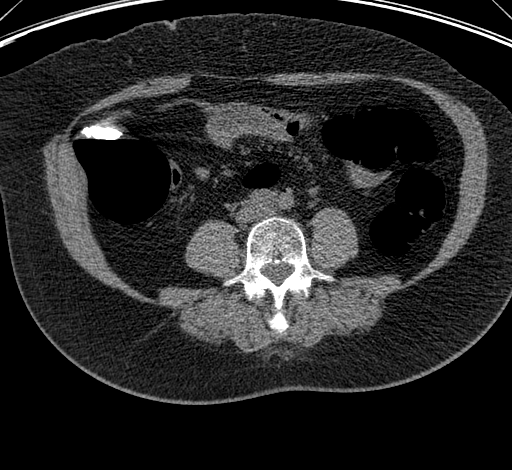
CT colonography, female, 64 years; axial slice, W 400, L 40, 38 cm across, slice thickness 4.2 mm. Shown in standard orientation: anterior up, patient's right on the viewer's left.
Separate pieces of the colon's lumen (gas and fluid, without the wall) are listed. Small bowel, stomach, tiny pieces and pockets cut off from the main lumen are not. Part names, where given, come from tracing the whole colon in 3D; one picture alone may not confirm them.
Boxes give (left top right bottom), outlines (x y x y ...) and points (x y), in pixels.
Position: prone (lying on the front), as the fluid layers on the front side.
Height: about 2 cm above the top of the iliac crests. Colon lumen: 5 pieces.
| Part | Side | Place | Width | Content |
| --- | --- | --- | --- | --- |
| cecum | on the patient's right | (75 127 168 222) | 5.6 cm | about 10% fluid, tagged bright, near 860 HU, up to 12 mm deep, fluid at (76 127 132 142) |
| sigmoid colon | near the midline | (249 167 275 185) | 1.2 cm | gas only |
| transverse colon | on the patient's left | (325 107 432 166) | 3.0 cm | filled with gas |
| descending colon | on the patient's left | outline (393 207 404 212 413 220 417 216 426 223 424 227 420 226 417 229 417 232 410 240 404 239 403 242 406 248 402 251 385 250 376 243 373 237 372 227 375 221 384 211) | 2.5 cm | filled with gas |
| descending colon | on the patient's left | outline (412 172 423 172 426 174 422 178 423 180 429 183 437 181 441 185 443 202 437 210 439 214 437 218 429 217 427 213 431 212 424 205 407 208 397 200 397 191 401 181) | 2.2 cm | gas-filled, no fluid |